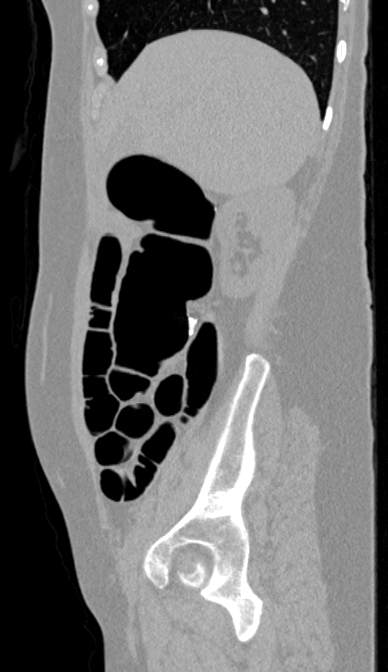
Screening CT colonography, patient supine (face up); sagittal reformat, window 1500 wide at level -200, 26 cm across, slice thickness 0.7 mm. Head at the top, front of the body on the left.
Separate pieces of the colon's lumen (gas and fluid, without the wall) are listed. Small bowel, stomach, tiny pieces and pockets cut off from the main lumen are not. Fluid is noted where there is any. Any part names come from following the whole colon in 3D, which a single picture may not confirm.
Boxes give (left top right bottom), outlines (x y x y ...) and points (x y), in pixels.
The plane lies 8 cm right of the midline. 2 separate pieces of colon lumen.
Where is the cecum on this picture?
(114 234 211 375), 4.9 cm wide, under 5% fluid, tagged bright, near 710 HU, up to 7 mm deep, fluid at (186 311 195 335).
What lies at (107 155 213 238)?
Right colic (hepatic) flexure running into the upper cecum or lowest ascending colon, 4.2 cm wide.